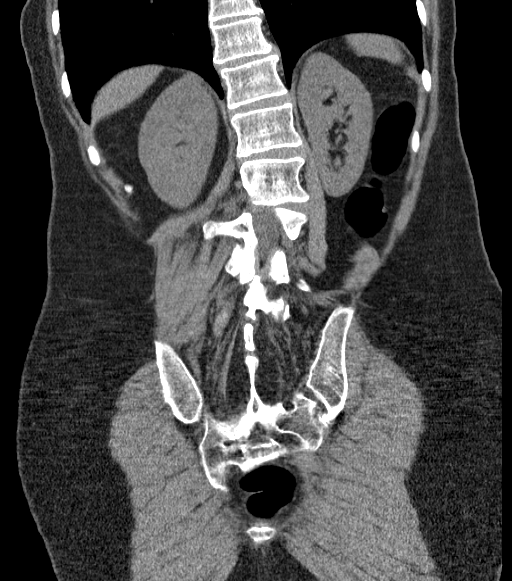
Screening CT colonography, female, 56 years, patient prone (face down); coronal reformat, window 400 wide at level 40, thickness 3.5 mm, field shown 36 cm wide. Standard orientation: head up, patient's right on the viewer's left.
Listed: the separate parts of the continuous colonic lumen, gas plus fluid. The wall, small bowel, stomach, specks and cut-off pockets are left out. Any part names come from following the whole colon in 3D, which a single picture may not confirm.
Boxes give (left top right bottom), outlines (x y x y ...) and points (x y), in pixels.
The open lumen of the colon shows in 3 places.
| Part | Side | Place | Width | Content |
| --- | --- | --- | --- | --- |
| rectum near the sigmoid colon | near the midline | outline (270 470 285 475 289 479 290 486 281 504 274 507 271 511 262 513 253 510 251 500 254 496 261 495 268 490 266 488 249 489 245 487 244 483 253 475) | 1.6 cm | no fluid |
| descending colon | on the patient's left | (348 190 380 230) | 2.1 cm | gas only |
| descending colon running into the splenic flexure | on the patient's left | (374 107 412 170) | 2.1 cm | filled with gas |